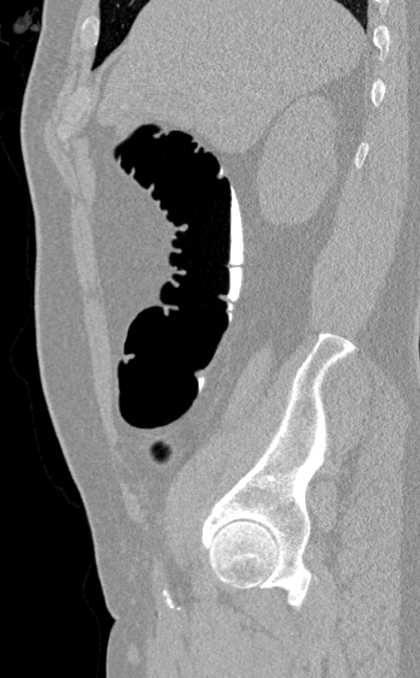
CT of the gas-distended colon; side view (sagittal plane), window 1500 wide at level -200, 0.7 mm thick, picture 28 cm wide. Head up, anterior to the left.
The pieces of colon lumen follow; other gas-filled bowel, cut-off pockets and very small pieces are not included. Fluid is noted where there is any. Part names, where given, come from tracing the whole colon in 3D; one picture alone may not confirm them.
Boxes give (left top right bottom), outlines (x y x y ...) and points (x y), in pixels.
Position: supine (face up), as the fluid layers on the posterior side.
The plane lies 7 cm right of the midline. Colon lumen: 2 pieces.
1. Ascending colon near the right colic (hepatic) flexure: outline (143 125 156 126 153 138 171 131 189 135 194 153 202 148 215 158 215 176 226 178 234 190 242 234 242 262 223 265 241 270 238 294 216 296 231 303 231 321 207 364 193 372 202 378 202 390 180 416 151 428 136 427 122 416 118 369 136 355 125 353 125 343 139 313 160 307 167 317 170 309 179 310 161 300 161 290 168 282 178 288 173 275 187 274 171 264 170 255 182 252 173 241 189 225 170 221 169 211 153 198 155 184 142 186 135 167 127 172 121 154 115 156); 4.9 cm wide; fluid fills about 5%, tagged bright, near 1020 HU, up to 11 mm deep, fluid at (227 187 242 264), (227 267 241 295), (225 302 232 321) and (196 377 203 392).
2. Cecum: (153 446 165 458); 0.5 cm wide.